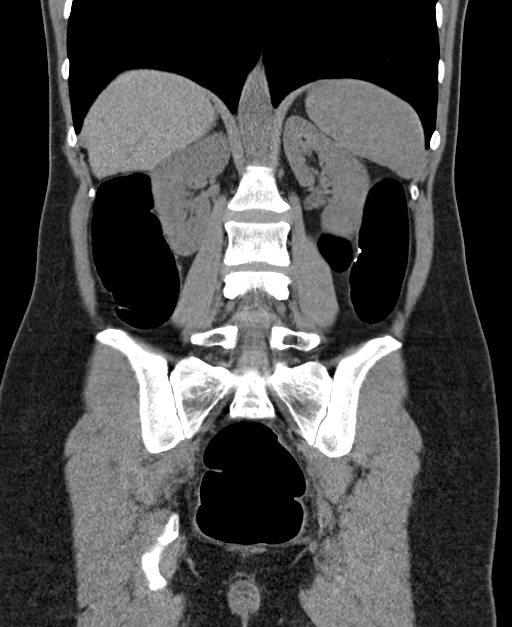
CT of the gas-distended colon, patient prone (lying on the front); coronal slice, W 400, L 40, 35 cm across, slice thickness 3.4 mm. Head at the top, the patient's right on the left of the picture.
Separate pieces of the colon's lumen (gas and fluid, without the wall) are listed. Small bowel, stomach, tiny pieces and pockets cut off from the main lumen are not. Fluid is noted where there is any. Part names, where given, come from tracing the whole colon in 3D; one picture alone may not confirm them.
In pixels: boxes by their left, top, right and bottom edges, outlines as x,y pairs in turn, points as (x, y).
4 separate pieces of colon lumen.
1. Hepatic flexure running into the ascending colon, on the patient's right: (l=93, t=175, r=178, b=325); 4.9 cm wide.
2. Rectum near the sigmoid colon, near the midline: (l=198, t=425, r=303, b=542); 5.5 cm wide.
3. Sigmoid colon, on the patient's left: (l=323, t=240, r=348, b=266); 1.4 cm wide.
4. Descending colon, on the patient's left: (l=351, t=182, r=407, b=318); 3.4 cm wide.